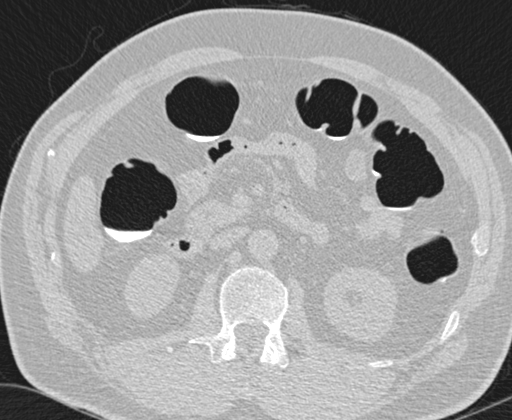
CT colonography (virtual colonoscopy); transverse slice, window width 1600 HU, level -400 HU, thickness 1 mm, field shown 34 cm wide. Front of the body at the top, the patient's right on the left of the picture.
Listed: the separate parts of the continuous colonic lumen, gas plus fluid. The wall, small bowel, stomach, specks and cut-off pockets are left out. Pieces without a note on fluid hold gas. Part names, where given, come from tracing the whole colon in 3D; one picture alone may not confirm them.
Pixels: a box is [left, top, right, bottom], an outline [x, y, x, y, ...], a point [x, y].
Patient supine: fluid settles along the back wall.
The slice lies about 8 cm above the iliac crests. Colon lumen: 6 pieces.
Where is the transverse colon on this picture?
On the patient's right, [166, 77, 238, 140], 3.6 cm wide, about 5% fluid, tagged (1060 HU), up to 7 mm deep, fluid at [186, 131, 217, 140]; on the patient's left, [297, 79, 356, 135], 2.7 cm wide, gas-filled; some tagged residue lies along the wall; on the patient's left, [358, 95, 376, 126], 1.1 cm wide; on the patient's left, [373, 121, 443, 210], 3.6 cm wide, gas-filled; some tagged residue lies along the wall.
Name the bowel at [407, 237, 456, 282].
Descending colon, 2.3 cm wide.
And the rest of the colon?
Ascending colon, on the patient's right, [101, 159, 175, 241], 4.0 cm wide, about 10% fluid, tagged bright, near 990 HU, up to 11 mm deep, fluid at [105, 226, 150, 241].